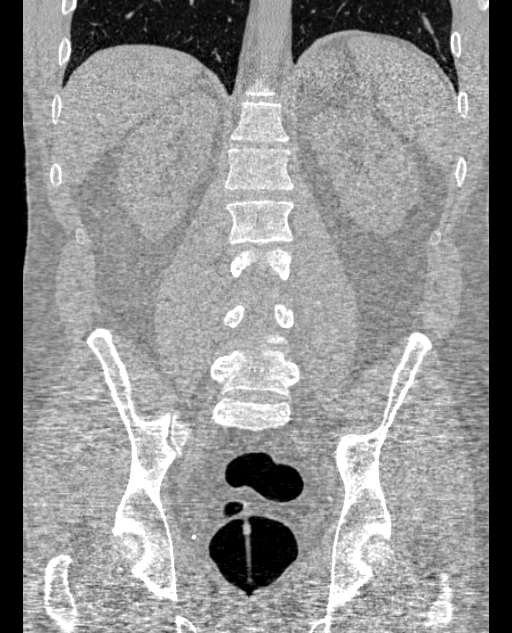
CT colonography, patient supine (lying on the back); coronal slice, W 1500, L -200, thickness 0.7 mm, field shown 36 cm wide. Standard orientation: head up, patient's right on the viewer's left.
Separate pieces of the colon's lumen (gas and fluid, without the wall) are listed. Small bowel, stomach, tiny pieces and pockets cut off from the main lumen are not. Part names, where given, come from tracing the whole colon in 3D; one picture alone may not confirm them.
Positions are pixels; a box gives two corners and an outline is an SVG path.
The open lumen of the colon shows in 3 places.
1. Rectum, near the midline: outline M250 517L277 521L288 528L297 551L295 558L278 576H273L266 585H257L247 594L220 571L219 564L210 555L209 546L219 529L232 520H242L240 526L247 567L245 583L255 585L251 577Z; 3.1 cm wide; gas-filled; some tagged residue lies along the wall.
2. Rectum, near the midline: x1=225 y1=502 x2=241 y2=515; 0.7 cm wide; no fluid.
3. Rectosigmoid region, near the midline: x1=226 y1=453 x2=302 y2=501; 2.4 cm wide; gas-filled, no fluid.